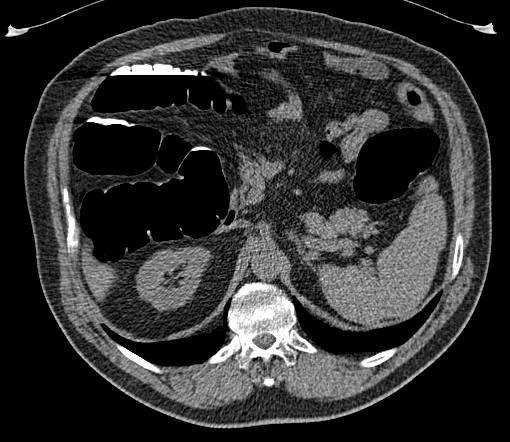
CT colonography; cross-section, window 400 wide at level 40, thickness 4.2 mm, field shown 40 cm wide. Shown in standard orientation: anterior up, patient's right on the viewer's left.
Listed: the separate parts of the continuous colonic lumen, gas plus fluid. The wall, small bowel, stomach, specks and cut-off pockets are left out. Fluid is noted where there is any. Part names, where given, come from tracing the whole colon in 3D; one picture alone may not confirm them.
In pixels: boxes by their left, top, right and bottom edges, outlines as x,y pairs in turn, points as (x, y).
Patient prone (lying on the front): fluid settles along the anterior wall.
Level: about 13 cm above the iliac crests. The open lumen of the colon shows in 5 places.
Hepatic flexure, on the patient's right, at (l=74, t=118, r=158, b=173): 4.1 cm wide, 5% of it is fluid, tagged (830 HU), up to 9 mm deep, fluid at (l=88, t=118, r=129, b=128). Ascending colon, on the patient's right, at outline (199,151,211,152,217,158,227,194,225,212,222,217,216,212,213,215,218,223,211,231,194,236,178,225,180,237,155,239,148,227,144,231,147,241,132,250,126,243,115,260,98,249,81,219,89,193,100,192,101,207,108,192,120,186,150,184,159,188,171,181,182,181,186,177,179,172,182,165,191,153): 4.0 cm wide, gas-filled; some tagged residue lies along the wall. Transverse colon, on the patient's right, at (l=93, t=64, r=224, b=111): 3.4 cm wide, 20% of it is fluid, tagged (830 HU), up to 11 mm deep, fluid at (l=111, t=64, r=199, b=77). Hepatic flexure, on the patient's right, at outline (169,136,175,137,180,142,186,144,188,147,175,169,171,171,167,170,159,163,159,156,163,141): 1.8 cm wide. Descending colon, on the patient's left, at (l=355, t=130, r=435, b=201): 4.4 cm wide.